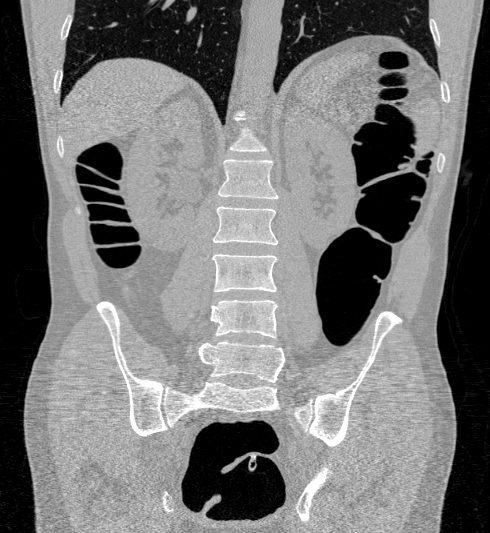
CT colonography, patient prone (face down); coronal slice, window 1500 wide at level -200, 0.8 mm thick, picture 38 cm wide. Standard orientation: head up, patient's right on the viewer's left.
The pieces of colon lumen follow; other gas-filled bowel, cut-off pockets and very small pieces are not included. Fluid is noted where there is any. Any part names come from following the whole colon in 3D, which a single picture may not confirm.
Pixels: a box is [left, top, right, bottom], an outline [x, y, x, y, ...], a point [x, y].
13 separate pieces of colon lumen.
1. Colonic loop, on the patient's right: outline [77, 165, 91, 171, 102, 178, 115, 183, 118, 186, 117, 189, 104, 185, 79, 182, 76, 172]; 1.1 cm wide.
2. Colonic loop, on the patient's right: outline [102, 143, 109, 143, 114, 146, 120, 155, 122, 163, 119, 178, 117, 179, 108, 176, 91, 165, 78, 161, 78, 157, 85, 150]; 2.2 cm wide.
3. Colonic loop, on the patient's right: outline [80, 186, 94, 188, 108, 194, 118, 196, 122, 199, 123, 203, 98, 200, 88, 201, 83, 196]; 1.1 cm wide.
4. Colonic loop, on the patient's right: [88, 204, 130, 221]; 1.2 cm wide.
5. Colonic loop, on the patient's right: [91, 224, 138, 243]; 1.5 cm wide.
6. Colonic loop, on the patient's right: [97, 246, 140, 267]; 1.7 cm wide.
7. Colonic loop, near the midline: [182, 421, 284, 519]; 3.6 cm wide; gas-filled; some tagged residue lies along the wall.
8. Colonic loop, on the patient's left: [316, 228, 390, 345]; 4.7 cm wide.
9. Colonic loop, on the patient's left: outline [380, 105, 394, 107, 411, 123, 414, 140, 409, 143, 409, 147, 413, 156, 404, 154, 401, 157, 408, 161, 399, 162, 396, 170, 382, 173, 358, 185, 352, 146, 361, 146, 363, 142, 354, 137, 369, 122, 381, 125, 388, 123, 375, 118, 377, 106]; 3.3 cm wide.
10. Colonic loop, on the patient's left: [356, 173, 425, 241]; 3.8 cm wide.
11. Colonic loop, on the patient's left: [379, 52, 407, 68]; 1.4 cm wide.
12. Colonic loop, on the patient's left: [380, 74, 402, 85]; 0.9 cm wide.
13. Colonic loop, on the patient's left: [380, 88, 407, 99]; 0.9 cm wide.